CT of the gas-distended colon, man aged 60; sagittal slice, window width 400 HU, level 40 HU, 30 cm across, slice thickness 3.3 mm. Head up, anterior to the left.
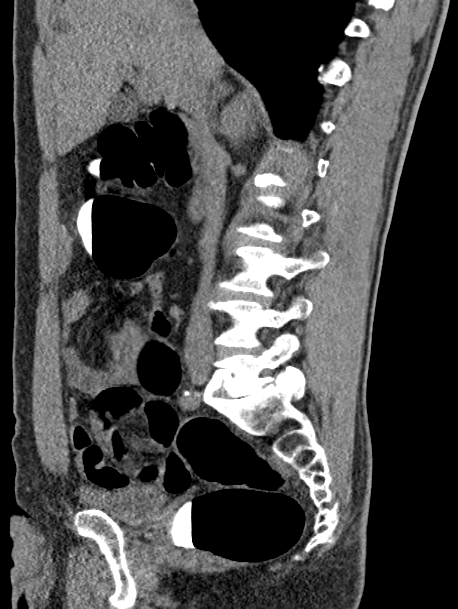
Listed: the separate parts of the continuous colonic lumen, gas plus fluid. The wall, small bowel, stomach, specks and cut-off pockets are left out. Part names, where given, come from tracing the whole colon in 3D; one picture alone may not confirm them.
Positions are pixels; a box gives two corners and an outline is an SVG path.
Position: prone (lying on the front), as the fluid layers on the front side.
The plane lies 3 cm right of the midline. The open lumen of the colon shows in 5 places.
Transverse colon at x1=78 y1=197 x2=174 y2=275: 4.7 cm wide, fluid fills about 10%, tagged (760 HU), up to 11 mm deep, fluid at x1=78 y1=199 x2=94 y2=254. Transverse colon near the hepatic flexure at outline M155 112L171 115L180 123L183 137L178 148L187 166L183 180L171 183L167 178V167L160 175L151 158L147 165L154 178L142 184L132 175L127 183L116 172L96 174L92 171L91 166L96 161L110 163L112 160L100 149L105 132L116 125L140 140L137 128L141 123L152 131L157 130L153 122Z: 2.4 cm wide, a little fluid, tagged bright, near 750 HU, up to 7 mm deep, fluid at x1=91 y1=161 x2=101 y2=174. Sigmoid colon at x1=141 y1=345 x2=178 y2=392: 2.5 cm wide, gas only. Rectosigmoid region at outline M195 419L218 422L234 439L247 446L275 475V488L254 487L250 480L225 483L202 476L179 444L181 431Z: 3.2 cm wide, gas-filled, no fluid. Rectum at x1=194 y1=491 x2=302 y2=559: 4.4 cm wide, gas-filled; some tagged residue lies along the wall.